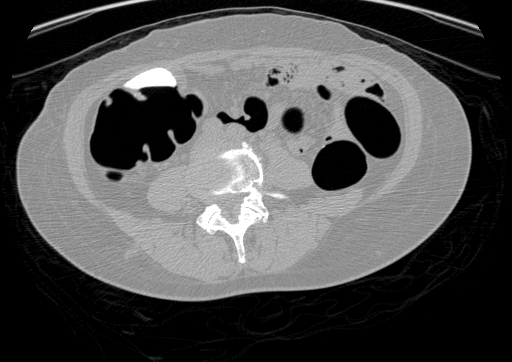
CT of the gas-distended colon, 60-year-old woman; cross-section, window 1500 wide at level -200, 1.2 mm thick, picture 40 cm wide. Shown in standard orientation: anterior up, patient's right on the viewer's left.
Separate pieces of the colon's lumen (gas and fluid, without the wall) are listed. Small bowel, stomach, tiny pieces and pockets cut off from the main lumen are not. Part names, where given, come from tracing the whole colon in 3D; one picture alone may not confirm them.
In pixels: boxes by their left, top, right and bottom edges, outlines as x,y pairs in turn, points as (x, y).
Position: prone (lying on the front), as the fluid layers on the anterior side.
The slice lies about 1 cm above the top of the iliac crests. The open lumen of the colon shows in 4 places.
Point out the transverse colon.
On the patient's left, (l=345, t=97, r=399, b=157), 3.2 cm wide, gas-filled, no fluid.
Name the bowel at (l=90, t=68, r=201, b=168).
Upper cecum or lowest ascending colon, 4.1 cm wide, fluid fills about 10%, contrast-tagged, about 1170 HU, up to 17 mm deep, fluid at (l=136, t=68, r=175, b=89).
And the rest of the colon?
Sigmoid colon, on the patient's left, (l=283, t=109, r=301, b=131), 1.4 cm wide, gas only.
Descending colon, on the patient's left, (l=312, t=141, r=366, b=189), 3.5 cm wide, filled with gas.